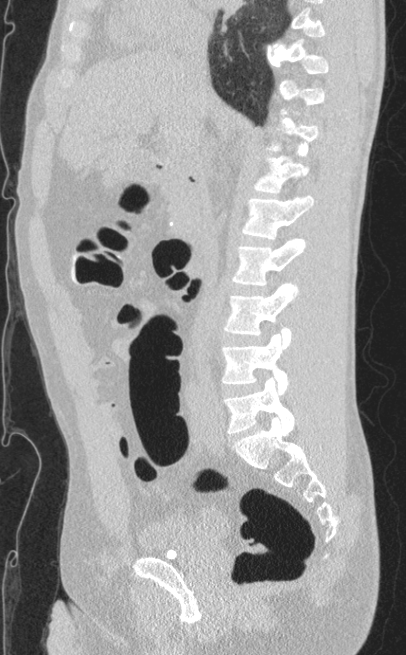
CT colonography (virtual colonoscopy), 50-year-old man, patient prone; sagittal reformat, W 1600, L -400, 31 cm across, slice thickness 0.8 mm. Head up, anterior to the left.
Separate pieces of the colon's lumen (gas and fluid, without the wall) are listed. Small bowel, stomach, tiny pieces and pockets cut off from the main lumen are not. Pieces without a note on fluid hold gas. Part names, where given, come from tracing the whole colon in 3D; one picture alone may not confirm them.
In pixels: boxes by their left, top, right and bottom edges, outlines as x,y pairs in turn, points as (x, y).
The plane lies 2 cm right of the midline. Colon lumen: 7 pieces.
1. Transverse colon: (l=71, t=255, r=122, b=286); 1.8 cm wide; about 5% fluid, contrast-tagged, about 260 HU, up to 5 mm deep, fluid at (l=71, t=263, r=77, b=279).
2. Transverse colon: (l=77, t=240, r=94, b=250); 0.7 cm wide.
3. Transverse colon: (l=99, t=229, r=126, b=250); 1.3 cm wide.
4. Transverse colon near the right colic (hepatic) flexure: (l=120, t=185, r=147, b=211); 1.6 cm wide.
5. Sigmoid colon: (l=130, t=316, r=187, b=465); 3.7 cm wide.
6. Rectosigmoid region: outline (209,470,216,474,217,473,225,479,223,483,226,484,224,484,221,488,217,487,216,489,214,487,209,490,198,489,198,487,195,484,197,482,197,479,202,473); 1.4 cm wide.
7. Rectum near the sigmoid colon: (l=232, t=489, r=313, b=583); 3.5 cm wide.